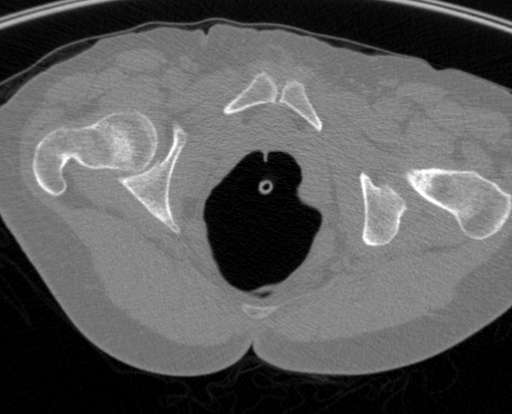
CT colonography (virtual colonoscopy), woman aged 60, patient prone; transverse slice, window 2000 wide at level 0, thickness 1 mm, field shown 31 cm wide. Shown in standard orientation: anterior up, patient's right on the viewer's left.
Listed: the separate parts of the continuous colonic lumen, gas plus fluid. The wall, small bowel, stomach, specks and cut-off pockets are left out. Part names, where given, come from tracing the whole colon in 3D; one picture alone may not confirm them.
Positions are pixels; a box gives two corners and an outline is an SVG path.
The slice lies about 14 cm below the top of the iliac crests. Colon lumen: one piece.
1. Rectum, near the midline: x1=205 y1=152 x2=320 y2=290; 5.9 cm wide; gas-filled, no fluid.
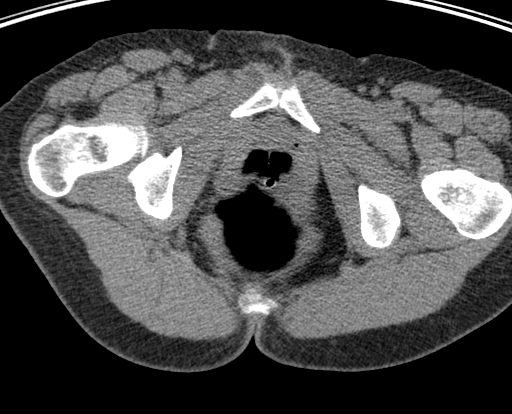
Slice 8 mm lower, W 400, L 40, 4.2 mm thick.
Colon lumen: 2 pieces.
1. Rectum, near the midline: outline M247 204H254L261 217L282 222L281 228L277 230L278 233L271 240L270 245L272 248L260 257L252 256L247 249L248 246L235 236L237 237V234H233L236 233L234 230L238 226L234 225L232 219L236 216L235 213L239 208Z; 2.0 cm wide; no fluid.
2. Rectum, near the midline: outline M254 152H261L262 154H265L264 163L267 167L272 166L271 162L274 154L280 156L285 155L288 159L285 162L286 163L283 165V167H280L274 171L276 174H272L264 167H250L253 165L251 163V159Z; 0.8 cm wide; filled with gas.